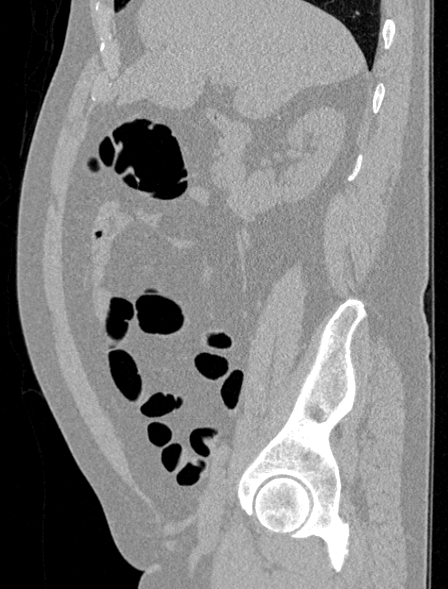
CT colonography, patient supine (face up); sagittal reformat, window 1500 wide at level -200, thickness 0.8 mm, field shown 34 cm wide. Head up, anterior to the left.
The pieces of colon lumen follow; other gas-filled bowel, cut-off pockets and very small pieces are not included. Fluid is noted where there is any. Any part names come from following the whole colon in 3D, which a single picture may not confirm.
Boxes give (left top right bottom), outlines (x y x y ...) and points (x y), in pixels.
The plane lies 7 cm right of the midline. 3 separate pieces of colon lumen.
Transverse colon running into the right colic (hepatic) flexure at (99 137 114 165): 1.0 cm wide. Right colic (hepatic) flexure running into the ascending colon at (113 119 186 199): 3.7 cm wide. Cecum at (136 296 182 333): 2.7 cm wide.